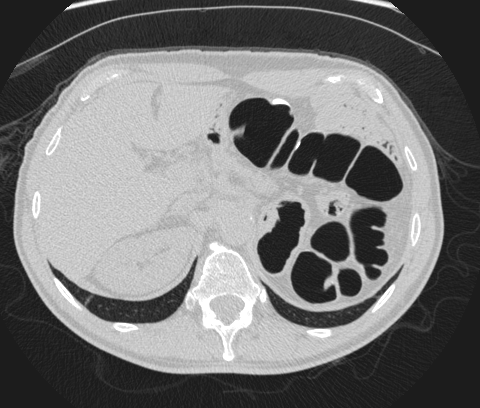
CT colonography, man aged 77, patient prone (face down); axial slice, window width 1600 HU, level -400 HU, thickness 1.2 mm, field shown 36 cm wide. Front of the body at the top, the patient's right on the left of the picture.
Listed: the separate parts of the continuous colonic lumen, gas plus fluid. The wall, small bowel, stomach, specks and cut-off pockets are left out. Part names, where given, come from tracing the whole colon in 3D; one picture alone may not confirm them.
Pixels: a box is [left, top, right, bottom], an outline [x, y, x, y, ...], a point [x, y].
Height: about 12 cm above the iliac crests. 8 separate pieces of colon lumen.
| Part | Side | Place | Width | Content |
| --- | --- | --- | --- | --- |
| transverse colon | on the patient's left | [230, 98, 292, 166] | 3.1 cm | about 5% fluid, tagged bright, near 880 HU, up to 6 mm deep, fluid at [270, 99, 288, 106] |
| transverse colon | on the patient's left | outline [295, 130, 297, 132, 297, 137, 285, 161, 282, 165, 273, 167, 272, 165, 274, 159, 279, 153, 288, 136] | 0.8 cm | gas-filled, no fluid |
| transverse colon near the left colic (splenic) flexure | on the patient's left | [289, 133, 359, 181] | 2.6 cm | no fluid |
| descending colon near the left colic (splenic) flexure | on the patient's left | [291, 252, 335, 302] | 2.5 cm | filled with gas |
| descending colon running into the left colic (splenic) flexure | on the patient's left | [311, 222, 348, 260] | 2.4 cm | gas only |
| descending colon | on the patient's left | [338, 269, 360, 295] | 1.6 cm | gas-filled, no fluid |
| left colic (splenic) flexure | on the patient's left | [346, 146, 401, 200] | 3.3 cm | filled with gas |
| descending colon | on the patient's left | [351, 208, 387, 278] | 1.7 cm | no fluid |